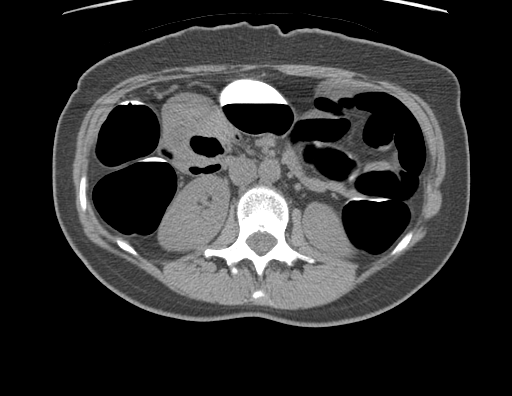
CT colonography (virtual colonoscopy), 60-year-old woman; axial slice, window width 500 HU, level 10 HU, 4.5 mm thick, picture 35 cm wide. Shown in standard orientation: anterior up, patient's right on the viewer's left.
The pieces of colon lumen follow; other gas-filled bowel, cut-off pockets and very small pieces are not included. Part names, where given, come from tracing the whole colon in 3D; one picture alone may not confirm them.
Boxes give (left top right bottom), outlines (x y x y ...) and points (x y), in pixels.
The fluid lies against the front wall of the bowel, so the patient is prone (face down).
Level: about 9 cm above the iliac crests. 5 separate pieces of colon lumen.
1. Ascending colon, on the patient's right: (93 162 175 233); 4.3 cm wide; gas-filled; some tagged residue lies along the wall.
2. Transverse colon, on the patient's right: (98 101 158 164); 3.6 cm wide; under 5% fluid, tagged bright, near 440 HU, up to 3 mm deep, fluid at (122 101 142 105).
3. Transverse colon, near the midline: (222 80 292 132); 3.5 cm wide; fluid fills about 45%, contrast-tagged, about 1100 HU, up to 19 mm deep, fluid at (222 80 285 106).
4. Transverse colon, on the patient's left: (320 152 348 177); 1.6 cm wide; gas-filled, no fluid.
5. Descending colon, on the patient's left: (344 201 408 251); 3.1 cm wide; gas-filled; some tagged residue lies along the wall.